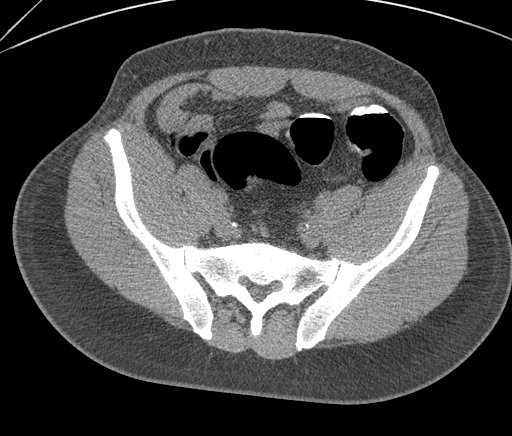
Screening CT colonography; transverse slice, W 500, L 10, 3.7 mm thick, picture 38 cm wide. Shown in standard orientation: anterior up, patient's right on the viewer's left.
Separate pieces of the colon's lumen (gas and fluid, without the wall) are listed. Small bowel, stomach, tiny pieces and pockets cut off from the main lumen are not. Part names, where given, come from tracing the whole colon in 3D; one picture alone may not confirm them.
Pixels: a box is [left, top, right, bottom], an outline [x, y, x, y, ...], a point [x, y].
The fluid lies against the front wall of the bowel, so the patient is prone (face down).
Level: about 6 cm below the iliac crests. 3 separate pieces of colon lumen.
1. Sigmoid colon, near the midline: [215, 133, 298, 187]; 3.0 cm wide; gas-filled, no fluid.
2. Sigmoid colon, on the patient's left: [291, 114, 332, 162]; 2.7 cm wide; about 10% fluid, tagged (630 HU), up to 4 mm deep, fluid at [300, 114, 327, 118].
3. Sigmoid colon near the descending colon, on the patient's left: outline [373, 105, 383, 108, 386, 116, 391, 118, 401, 131, 398, 156, 388, 171, 377, 178, 368, 177, 364, 170, 364, 160, 374, 155, 377, 149, 370, 145, 361, 147, 356, 140, 351, 139, 348, 131, 351, 113, 358, 108]; 2.9 cm wide; fluid fills about 10%, tagged bright, near 630 HU, up to 10 mm deep, fluid at [351, 105, 386, 118].